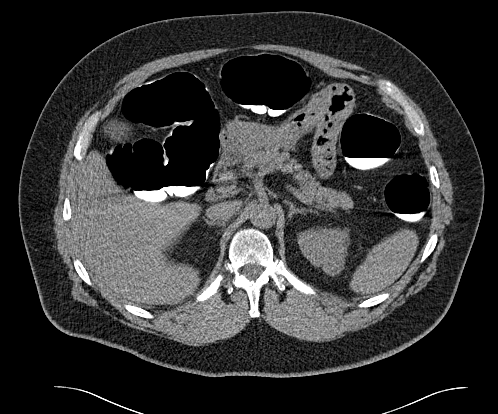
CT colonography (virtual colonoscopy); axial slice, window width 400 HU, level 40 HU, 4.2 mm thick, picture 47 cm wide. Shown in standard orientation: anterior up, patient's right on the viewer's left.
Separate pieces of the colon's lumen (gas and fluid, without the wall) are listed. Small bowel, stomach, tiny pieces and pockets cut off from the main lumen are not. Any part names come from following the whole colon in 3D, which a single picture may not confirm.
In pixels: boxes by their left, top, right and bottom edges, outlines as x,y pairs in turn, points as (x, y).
The fluid lies against the back wall of the bowel, so the patient is supine (face up).
The slice lies about 14 cm above the iliac crests. Colon lumen: 4 pieces.
Colon, on the patient's right, at outline (175,73,191,75,208,95,218,120,217,154,204,170,204,179,197,189,185,195,169,194,149,200,139,197,132,185,123,184,116,177,109,157,125,145,130,146,133,155,137,142,151,140,162,150,161,165,165,167,171,161,164,145,166,140,176,128,189,127,196,118,174,118,168,124,153,125,129,118,123,104,133,90): 4.3 cm wide, fluid fills about 5%, contrast-tagged, about 700 HU, up to 15 mm deep, fluid at (l=134, t=185, r=199, b=200). Colon, near the midline, at (l=222, t=55, r=306, b=115): 5.4 cm wide, fluid fills about 5%, tagged bright, near 780 HU, up to 11 mm deep, fluid at (l=241, t=104, r=284, b=115). Colon, on the patient's left, at (l=341, t=115, r=399, b=168): 4.7 cm wide, 15% of it is fluid, tagged (740 HU), up to 12 mm deep, fluid at (l=346, t=156, r=388, b=168). Colon, on the patient's left, at (l=386, t=176, r=428, b=220): 3.5 cm wide, about 15% fluid, tagged bright, near 530 HU, up to 11 mm deep, fluid at (l=395, t=209, r=423, b=220).
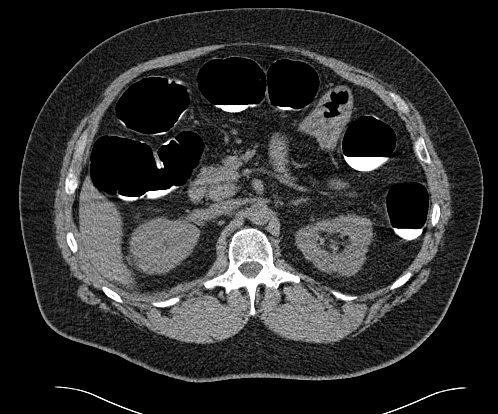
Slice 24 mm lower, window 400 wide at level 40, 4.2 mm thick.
The open lumen of the colon shows in 6 places.
Colon, on the patient's right, at (l=91, t=132, r=201, b=199): 4.6 cm wide, about 5% fluid, contrast-tagged, about 680 HU, fluid at (l=146, t=184, r=175, b=196) and (l=120, t=194, r=140, b=199). Colon, on the patient's right, at (l=117, t=78, r=187, b=132): 5.0 cm wide, gas-filled; some tagged residue lies along the wall. Colon, near the midline, at (l=199, t=58, r=264, b=111): 4.8 cm wide, 5% of it is fluid, tagged bright, near 800 HU, up to 8 mm deep, fluid at (l=216, t=103, r=251, b=111). Colon, on the patient's left, at (l=268, t=60, r=317, b=109): 4.3 cm wide, gas-filled, no fluid. Colon, on the patient's left, at (l=343, t=117, r=394, b=170): 4.4 cm wide, 20% of it is fluid, tagged (760 HU), up to 15 mm deep, fluid at (l=345, t=155, r=386, b=170). Colon, on the patient's left, at (l=387, t=184, r=427, b=238): 3.7 cm wide, 15% of it is fluid, tagged bright, near 720 HU, up to 11 mm deep, fluid at (l=394, t=227, r=422, b=238).
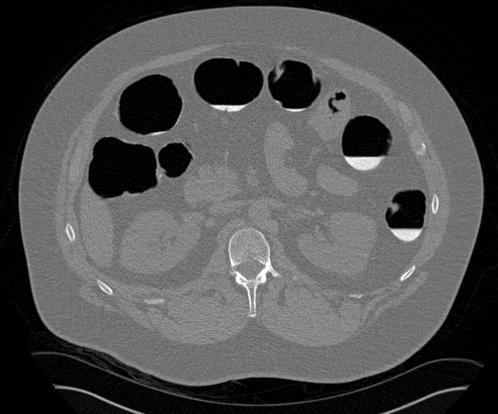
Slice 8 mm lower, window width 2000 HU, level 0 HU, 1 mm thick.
The open lumen of the colon shows in 7 places.
Colon, on the patient's right, at (l=89, t=137, r=156, b=197): 4.7 cm wide, no fluid. Colon, on the patient's right, at (l=120, t=75, r=181, b=133): 5.1 cm wide, gas, with bright residue at its wall. Colon, on the patient's right, at (l=159, t=143, r=191, b=176): 2.7 cm wide, filled with gas. Colon, near the midline, at (l=195, t=59, r=262, b=110): 4.4 cm wide, about 5% fluid, contrast-tagged, about 820 HU, up to 7 mm deep, fluid at (l=211, t=104, r=245, b=110). Colon, on the patient's left, at (l=269, t=61, r=319, b=111): 3.5 cm wide, gas only. Colon, on the patient's left, at (l=342, t=116, r=390, b=170): 4.2 cm wide, fluid fills about 20%, contrast-tagged, about 780 HU, up to 16 mm deep, fluid at (l=345, t=154, r=383, b=170). Colon, on the patient's left, at (l=386, t=191, r=424, b=241): 3.0 cm wide, 20% of it is fluid, contrast-tagged, about 780 HU, up to 14 mm deep, fluid at (l=391, t=227, r=421, b=241).